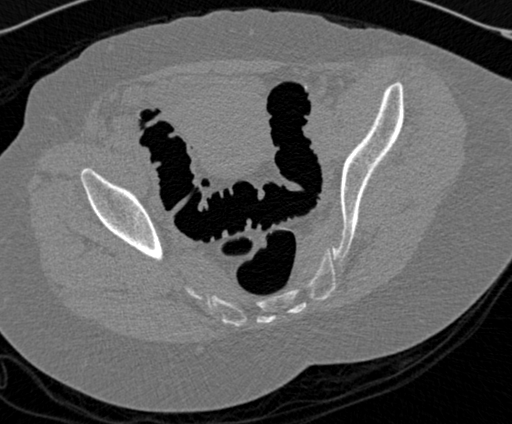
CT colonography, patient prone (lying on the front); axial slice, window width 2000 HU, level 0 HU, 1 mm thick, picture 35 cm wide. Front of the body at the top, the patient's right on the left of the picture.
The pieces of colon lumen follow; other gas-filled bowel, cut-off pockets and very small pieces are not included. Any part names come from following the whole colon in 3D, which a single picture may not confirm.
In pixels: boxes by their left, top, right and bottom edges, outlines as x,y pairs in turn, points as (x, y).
The slice lies about 9 cm below the iliac crests. Colon lumen: 4 pieces.
1. Colonic loop, across the midline: outline (287,82,300,85,309,102,300,129,320,170,315,204,265,229,259,222,252,227,247,217,242,230,224,228,208,241,181,231,175,216,194,190,166,209,157,170,162,162,152,161,149,147,140,142,145,129,165,122,173,129,166,136,185,144,191,183,200,193,199,212,209,209,207,199,217,192,221,199,225,189,232,196,240,182,256,190,258,201,270,183,303,192,275,161,280,146,274,144,267,109,272,90); 2.7 cm wide; gas only.
2. Colonic loop, on the patient's right: (l=141, t=109, r=159, b=124); 0.7 cm wide; no fluid.
3. Colonic loop, near the midline: (l=223, t=238, r=251, b=253); 0.9 cm wide; gas only.
4. Colonic loop, near the midline: (l=237, t=231, r=295, b=293); 2.7 cm wide; gas-filled, no fluid.